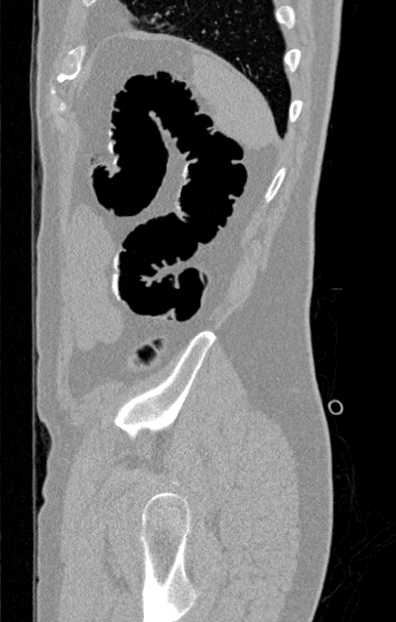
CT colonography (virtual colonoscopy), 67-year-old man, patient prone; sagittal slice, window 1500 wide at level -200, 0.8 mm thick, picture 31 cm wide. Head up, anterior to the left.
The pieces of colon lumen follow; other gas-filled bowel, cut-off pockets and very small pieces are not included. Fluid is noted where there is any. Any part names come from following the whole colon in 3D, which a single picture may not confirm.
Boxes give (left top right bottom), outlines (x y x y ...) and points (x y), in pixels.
The plane lies 12 cm left of the midline. 2 separate pieces of colon lumen.
1. Stretch from the descending colon to the transverse colon: outline (158 72 167 73 171 83 184 83 196 103 193 114 211 120 205 128 210 135 219 132 238 144 242 157 230 163 241 164 246 175 241 193 227 195 234 201 231 213 210 240 198 241 186 259 177 255 169 264 162 258 161 266 151 262 156 272 138 276 150 287 171 275 168 280 179 289 180 274 196 269 203 286 199 306 184 320 177 319 174 306 157 315 136 313 115 294 113 276 121 274 124 241 140 224 171 213 188 221 181 192 191 180 189 165 199 159 187 160 190 151 182 153 179 138 149 110 167 152 154 196 135 214 118 215 98 200 94 188 98 166 108 178 122 168 112 137 117 128 112 114 120 111 116 94 128 91 132 77 155 80); 3.7 cm wide; under 5% fluid, tagged bright, near 540 HU, up to 6 mm deep, fluid at (113 275 120 295).
2. Junction of the sigmoid and descending colon: (139 347 152 360); 0.7 cm wide.